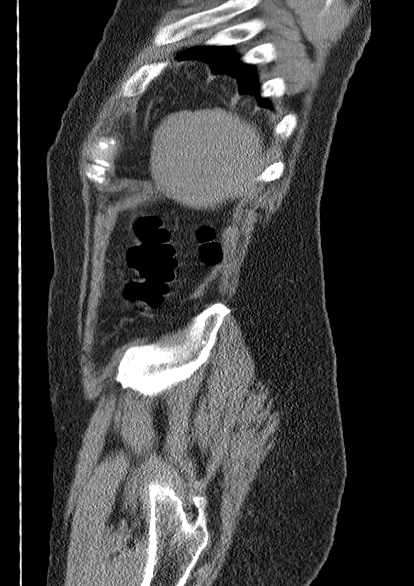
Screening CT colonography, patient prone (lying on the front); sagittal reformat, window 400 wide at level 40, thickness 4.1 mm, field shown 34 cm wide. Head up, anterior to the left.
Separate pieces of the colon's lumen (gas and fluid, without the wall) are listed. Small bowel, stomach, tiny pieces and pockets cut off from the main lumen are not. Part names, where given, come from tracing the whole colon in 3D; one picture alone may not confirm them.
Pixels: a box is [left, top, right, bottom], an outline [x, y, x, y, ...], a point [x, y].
The plane lies 13 cm left of the midline. The open lumen of the colon shows in 2 places.
1. Transverse colon: outline [149, 218, 157, 223, 151, 227, 151, 230, 164, 230, 167, 234, 165, 240, 156, 244, 171, 246, 173, 251, 169, 257, 175, 261, 170, 268, 172, 278, 158, 282, 167, 288, 166, 292, 158, 292, 161, 300, 152, 305, 135, 293, 135, 288, 143, 286, 148, 279, 129, 261, 131, 250, 141, 248, 146, 242, 142, 227]; 2.7 cm wide; filled with gas.
2. Descending colon: [202, 244, 218, 261]; 1.2 cm wide; gas only.